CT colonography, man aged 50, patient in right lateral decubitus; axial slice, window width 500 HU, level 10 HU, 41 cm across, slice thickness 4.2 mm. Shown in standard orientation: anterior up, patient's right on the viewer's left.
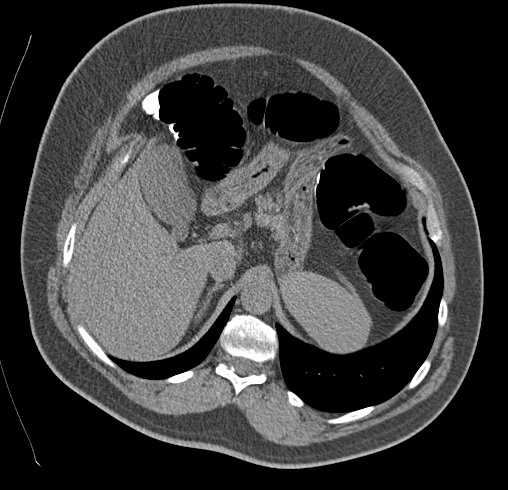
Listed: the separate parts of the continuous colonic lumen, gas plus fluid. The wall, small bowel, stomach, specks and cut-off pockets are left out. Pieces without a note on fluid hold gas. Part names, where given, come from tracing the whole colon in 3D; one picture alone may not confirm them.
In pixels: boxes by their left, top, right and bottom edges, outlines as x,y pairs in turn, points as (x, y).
Height: about 16 cm above the top of the iliac crests. Colon lumen: 7 pieces.
1. Loop of colon, on the patient's right: (l=144, t=91, r=158, b=113); 1.1 cm wide; fluid-filled, almost no gas, tagged (920 HU).
2. Transverse colon, on the patient's right: outline (192,75,198,76,195,86,204,76,212,81,212,90,216,87,224,90,226,95,216,103,219,106,227,99,231,101,230,109,241,121,234,127,244,132,241,146,229,146,240,150,238,161,232,165,221,161,226,170,218,172,219,177,208,176,200,169,199,161,188,155,198,148,196,145,179,145,178,140,184,137,179,135,180,129,174,129,178,121,166,122,160,117,160,92); 3.8 cm wide; gas-filled; some tagged residue lies along the wall.
3. Transverse colon, near the midline: (l=250, t=101, r=264, b=120); 1.1 cm wide.
4. Transverse colon, on the patient's left: (l=266, t=94, r=337, b=140); 3.6 cm wide.
5. Transverse colon near the splenic flexure, on the patient's left: outline (341,155,352,155,357,161,363,157,393,180,400,189,397,203,402,195,404,197,402,208,385,214,375,211,364,199,348,205,344,214,355,212,334,228,326,226,318,208,317,188,321,173,327,170,328,160); 3.7 cm wide; gas, with bright residue at its wall.
6. Splenic flexure, on the patient's left: outline (360,214,364,214,369,219,371,224,371,230,360,242,354,245,349,245,340,236,337,230); 1.9 cm wide.
7. Descending colon running into the splenic flexure, on the patient's left: outline (387,233,399,236,415,251,417,257,423,259,427,268,409,305,402,309,389,304,406,298,391,296,380,299,374,293,374,282,368,279,359,261,377,236); 4.1 cm wide.